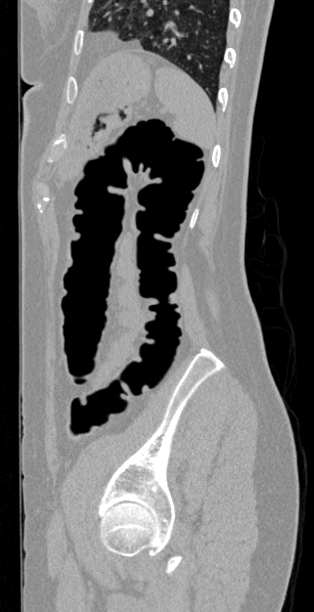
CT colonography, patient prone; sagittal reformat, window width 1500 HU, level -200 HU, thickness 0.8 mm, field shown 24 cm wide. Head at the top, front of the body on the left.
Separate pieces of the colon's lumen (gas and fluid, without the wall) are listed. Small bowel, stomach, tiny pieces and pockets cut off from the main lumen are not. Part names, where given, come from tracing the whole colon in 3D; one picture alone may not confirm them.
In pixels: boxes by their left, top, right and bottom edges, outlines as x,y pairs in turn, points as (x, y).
The plane lies 8 cm left of the midline. 2 separate pieces of colon lumen.
| Part | Place | Width | Content |
| --- | --- | --- | --- |
| stretch from the descending colon to the transverse colon | outline (153,119,170,129,172,141,201,150,195,160,203,171,179,228,171,236,152,234,170,244,166,252,174,264,167,269,176,285,167,302,177,306,180,335,160,380,134,394,121,375,143,360,143,344,155,343,145,325,157,314,149,307,160,302,140,294,137,261,136,216,146,210,138,193,163,181,150,177,149,166,143,170,140,162,135,172,122,157,126,186,106,186,122,196,123,214,108,267,103,328,92,369,81,376,70,373,62,300,68,293,64,277,74,261,71,244,81,236,73,222,83,213,75,206,75,189,86,165,105,156,129,127) | 3.4 cm | gas-filled, no fluid |
| sigmoid-descending junction | outline (114,381,119,382,123,391,119,393,119,397,126,402,124,408,120,411,110,412,106,416,106,421,99,425,90,426,88,431,74,433,71,429,73,400,77,398,79,403,84,406,88,402,88,396,107,388) | 2.0 cm | no fluid |